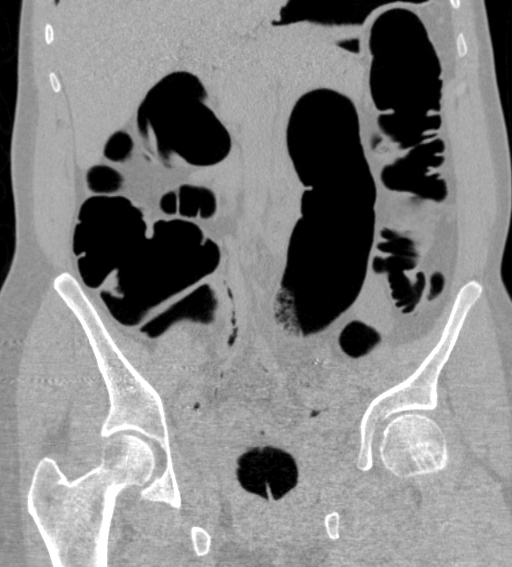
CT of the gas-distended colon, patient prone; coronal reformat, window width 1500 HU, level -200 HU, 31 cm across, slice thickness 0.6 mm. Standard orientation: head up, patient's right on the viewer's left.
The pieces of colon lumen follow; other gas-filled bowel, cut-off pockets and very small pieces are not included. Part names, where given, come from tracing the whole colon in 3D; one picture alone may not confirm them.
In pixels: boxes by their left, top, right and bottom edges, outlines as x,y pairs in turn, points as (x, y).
Colon lumen: 13 pieces.
1. Ascending colon near the cecum, on the patient's right: outline (97,196,128,200,140,212,145,227,143,235,149,240,160,220,195,225,200,231,200,245,207,240,216,245,218,258,213,270,147,307,136,322,119,321,102,297,124,297,119,269,112,268,97,286,87,285,79,267,79,259,86,252,74,251,82,205); 3.8 cm wide; filled with gas.
2. Ascending colon near the hepatic flexure, on the patient's right: (l=89, t=167, r=118, b=191); 1.4 cm wide; gas only.
3. Hepatic flexure running into the ascending colon, on the patient's right: (l=105, t=132, r=130, b=159); 1.3 cm wide; filled with gas.
4. Hepatic flexure, on the patient's right: outline (178,72,195,77,202,87,199,102,228,135,228,150,216,162,192,163,172,148,165,154,159,148,150,121,146,120,145,131,139,126,139,108,148,93,165,77); 3.3 cm wide; gas only.
5. Cecum, on the patient's right: outline (203,286,207,287,212,302,207,319,183,315,182,317,173,319,158,334,150,335,146,330,142,330,152,320,164,314,181,300); 1.5 cm wide; no fluid.
6. Transverse colon, on the patient's right: (l=161, t=193, r=175, b=212); 0.8 cm wide; no fluid.
7. Transverse colon, on the patient's right: (l=180, t=185, r=214, b=216); 1.3 cm wide; filled with gas.
8. Rectum, near the midline: (l=239, t=448, r=296, b=498); 1.9 cm wide; gas only.
9. Sigmoid colon, on the patient's left: (l=282, t=89, r=374, b=333); 4.7 cm wide; filled with gas.
10. Transverse colon, on the patient's left: (l=340, t=322, r=377, b=357); 1.8 cm wide; no fluid.
11. Left colic (splenic) flexure running into the transverse colon, on the patient's left: (l=370, t=9, r=445, b=199); 4.0 cm wide; gas only.
12. Sigmoid-descending junction, on the patient's left: outline (384,231,389,231,396,237,410,241,408,250,413,255,404,256,410,260,412,267,403,268,401,271,408,285,411,288,416,286,419,279,418,273,421,273,423,277,419,295,408,311,404,311,409,305,408,303,398,306,397,303,401,300,393,297,394,290,389,280,390,272,385,268,376,270,374,267,375,259,386,260,395,255,393,252,382,250,379,247,380,244,388,243,390,240,382,234); 1.1 cm wide; gas only.
13. Sigmoid-descending junction, on the patient's left: (l=432, t=275, r=442, b=293); 0.6 cm wide; filled with gas.